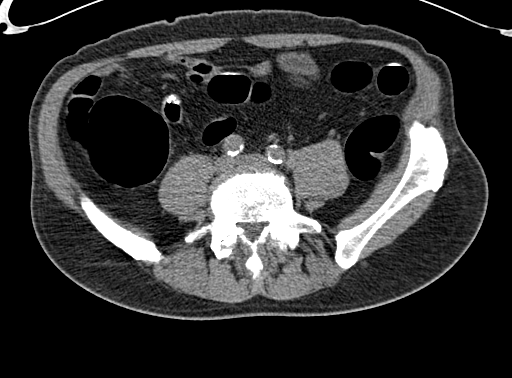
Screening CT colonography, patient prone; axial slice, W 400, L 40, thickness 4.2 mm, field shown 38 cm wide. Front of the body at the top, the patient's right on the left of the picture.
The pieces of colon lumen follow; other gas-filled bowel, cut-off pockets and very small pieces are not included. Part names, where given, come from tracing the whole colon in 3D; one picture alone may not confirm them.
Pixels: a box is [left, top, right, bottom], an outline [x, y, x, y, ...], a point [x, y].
Level: about 2 cm below the iliac crests. Colon lumen: 7 pieces.
1. Colonic loop, on the patient's right: [70, 117, 85, 140]; 1.0 cm wide; gas-filled, no fluid.
2. Colonic loop, on the patient's right: [92, 97, 167, 185]; 5.1 cm wide; gas only.
3. Colonic loop, near the midline: [210, 76, 248, 101]; 1.9 cm wide; gas only.
4. Colonic loop, near the midline: [254, 86, 266, 98]; 1.0 cm wide; gas only.
5. Colonic loop, on the patient's left: [333, 63, 369, 90]; 2.0 cm wide; gas-filled, no fluid.
6. Colonic loop, on the patient's left: outline [382, 117, 394, 121, 394, 135, 382, 150, 368, 149, 366, 151, 377, 165, 373, 174, 362, 178, 351, 170, 347, 161, 346, 146, 350, 136, 358, 127, 367, 121]; 2.3 cm wide; no fluid.
7. Colonic loop, on the patient's left: [379, 67, 406, 93]; 1.9 cm wide; no fluid.